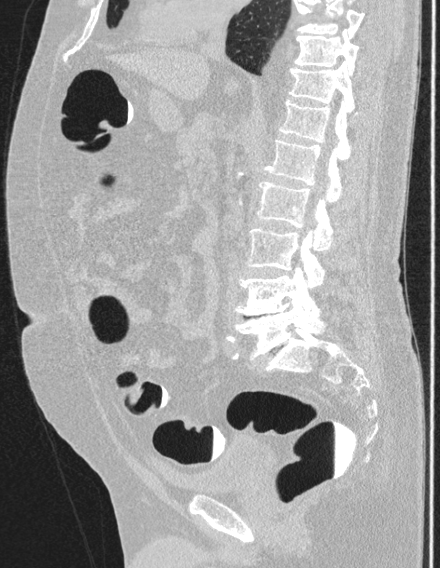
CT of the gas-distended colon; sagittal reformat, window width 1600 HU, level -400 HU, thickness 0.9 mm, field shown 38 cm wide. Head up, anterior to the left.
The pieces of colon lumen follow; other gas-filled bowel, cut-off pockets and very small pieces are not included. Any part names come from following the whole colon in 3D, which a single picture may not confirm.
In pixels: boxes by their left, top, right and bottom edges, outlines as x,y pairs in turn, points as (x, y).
Patient supine: fluid settles along the back wall.
The plane lies 1 cm right of the midline. Colon lumen: 7 pieces.
1. Colonic loop: (l=62, t=70, r=132, b=150); 4.3 cm wide; a little fluid, contrast-tagged, about 890 HU, up to 6 mm deep, fluid at (l=126, t=101, r=132, b=123).
2. Colonic loop: (l=90, t=297, r=127, b=343); 2.9 cm wide; gas only.
3. Colonic loop: (l=118, t=372, r=135, b=385); 1.1 cm wide; gas-filled, no fluid.
4. Colonic loop: outline (146,382,153,385,158,385,160,387,161,394,159,404,157,406,156,403,152,401,149,406,143,411,135,411,133,408,131,410,130,409,137,403,144,392,144,388,142,387,142,385); 1.5 cm wide; gas, with bright residue at its wall.
5. Colonic loop: (l=153, t=421, r=224, b=463); 3.0 cm wide; about 15% fluid, tagged bright, near 920 HU, up to 13 mm deep, fluid at (l=210, t=428, r=224, b=459).
6. Colonic loop: (l=227, t=392, r=315, b=433); 3.1 cm wide; no fluid.
7. Rectum: outline (328,422,343,426,354,434,355,445,349,464,341,475,323,479,290,500,282,500,277,482,279,473,284,467,302,459,295,452,296,443,310,429); 4.5 cm wide; 25% of it is fluid, contrast-tagged, about 920 HU, up to 21 mm deep, fluid at (l=332, t=423, r=355, b=478).